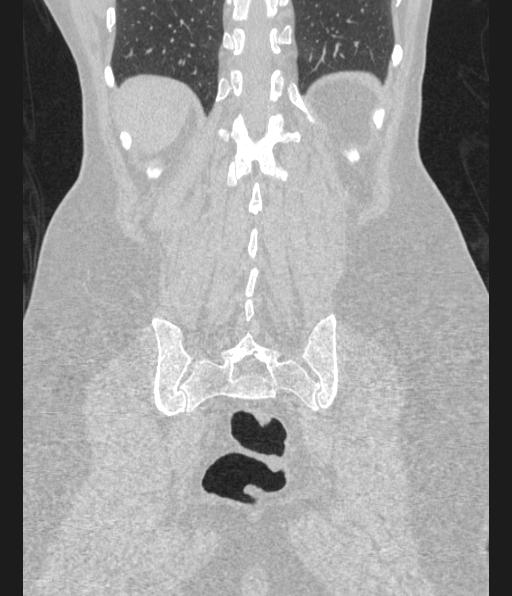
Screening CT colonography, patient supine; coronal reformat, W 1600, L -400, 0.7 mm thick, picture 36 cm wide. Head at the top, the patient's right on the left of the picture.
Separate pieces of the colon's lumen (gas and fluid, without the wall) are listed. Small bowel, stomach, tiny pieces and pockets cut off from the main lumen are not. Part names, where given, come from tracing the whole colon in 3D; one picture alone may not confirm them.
Pixels: a box is [left, top, right, bottom], an outline [x, y, x, y, ...], a point [x, y].
Colon lumen: 2 pieces.
Rectum, near the midline, at outline [230, 454, 253, 458, 264, 464, 271, 472, 281, 472, 284, 484, 280, 488, 267, 490, 248, 482, 242, 488, 242, 493, 252, 500, 250, 502, 208, 491, 203, 485, 207, 471, 221, 457]: 2.6 cm wide, no fluid. Upper rectum or lowest sigmoid colon, near the midline, at outline [239, 412, 252, 415, 261, 428, 267, 427, 273, 419, 281, 424, 285, 433, 280, 455, 272, 452, 259, 452, 257, 449, 241, 444, 232, 433, 232, 420, 235, 418, 234, 415]: 1.9 cm wide, gas-filled, no fluid.